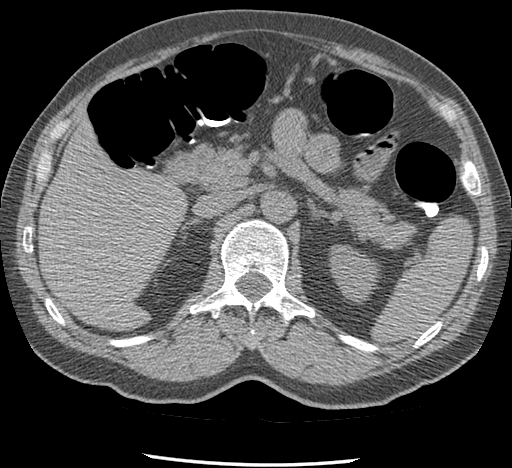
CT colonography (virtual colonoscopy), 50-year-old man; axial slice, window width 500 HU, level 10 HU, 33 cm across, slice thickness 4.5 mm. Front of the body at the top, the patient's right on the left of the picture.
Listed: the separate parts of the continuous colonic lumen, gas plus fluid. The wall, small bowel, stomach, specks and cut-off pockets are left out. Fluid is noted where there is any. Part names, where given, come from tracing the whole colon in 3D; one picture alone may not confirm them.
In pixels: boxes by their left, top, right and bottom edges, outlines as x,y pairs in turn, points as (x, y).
The fluid lies against the back wall of the bowel, so the patient is supine.
The slice lies about 12 cm above the iliac crests. 3 separate pieces of colon lumen.
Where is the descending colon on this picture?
On the patient's left, (l=397, t=143, r=454, b=214), 3.2 cm wide, fluid fills about 10%, tagged bright, near 1300 HU, up to 10 mm deep, fluid at (l=418, t=199, r=437, b=214).
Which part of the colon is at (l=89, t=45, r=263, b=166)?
Stretch from the transverse colon to the ascending colon, 4.2 cm wide, under 5% fluid, contrast-tagged, about 1220 HU, up to 6 mm deep, fluid at (l=200, t=117, r=227, b=125).
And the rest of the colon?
Transverse colon, on the patient's left, (l=329, t=71, r=391, b=132), 3.5 cm wide.